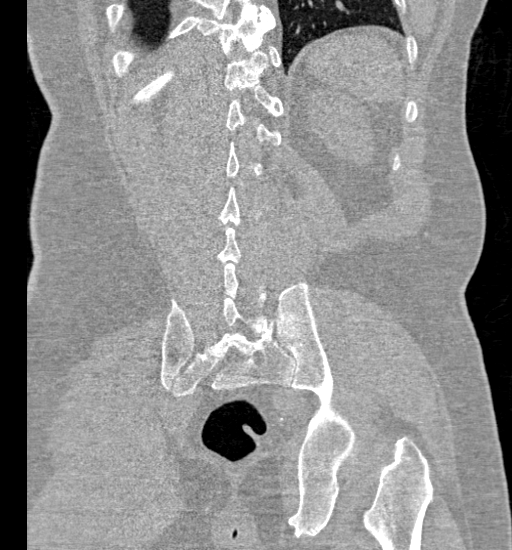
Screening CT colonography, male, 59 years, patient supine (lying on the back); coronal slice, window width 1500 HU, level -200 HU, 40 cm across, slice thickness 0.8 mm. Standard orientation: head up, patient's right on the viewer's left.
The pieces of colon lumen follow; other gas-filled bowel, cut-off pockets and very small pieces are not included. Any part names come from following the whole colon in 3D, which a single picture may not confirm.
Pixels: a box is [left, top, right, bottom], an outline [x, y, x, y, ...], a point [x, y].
The open lumen of the colon shows in one place.
Rectum, near the midline, at [202, 401, 265, 460]: 3.0 cm wide, gas only.